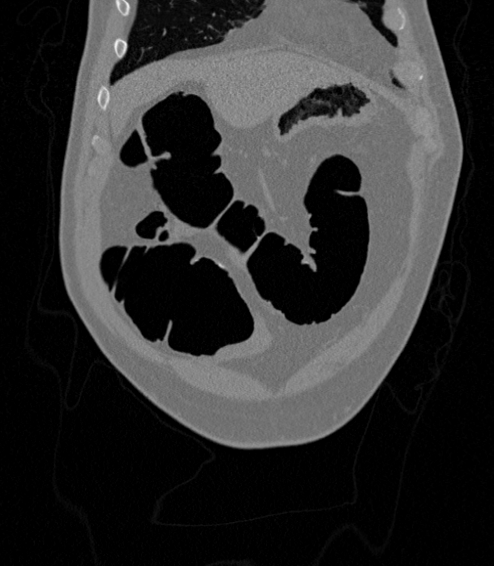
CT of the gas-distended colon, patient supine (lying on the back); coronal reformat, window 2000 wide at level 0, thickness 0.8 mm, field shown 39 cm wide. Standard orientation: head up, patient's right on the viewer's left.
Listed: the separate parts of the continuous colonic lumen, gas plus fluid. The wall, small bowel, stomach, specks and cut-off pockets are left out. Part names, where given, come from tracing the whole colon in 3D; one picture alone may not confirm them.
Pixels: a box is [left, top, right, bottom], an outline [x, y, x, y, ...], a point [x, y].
5 separate pieces of colon lumen.
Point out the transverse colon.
Transverse colon running into the right colic (hepatic) flexure, on the patient's right, [143, 92, 232, 227], 4.6 cm wide, gas only; near the midline, outline [237, 201, 242, 202, 243, 209, 250, 205, 254, 207, 257, 211, 256, 216, 263, 221, 263, 230, 260, 234, 255, 234, 256, 239, 245, 251, 228, 241, 217, 228, 222, 216], 2.8 cm wide, no fluid; on the patient's left, outline [335, 156, 351, 161, 360, 176, 357, 190, 333, 190, 344, 197, 358, 195, 363, 199, 368, 226, 366, 256, 353, 293, 337, 311, 318, 322, 313, 319, 297, 323, 261, 296, 247, 263, 262, 238, 271, 232, 283, 238, 284, 246, 290, 244, 299, 250, 301, 265, 317, 271, 311, 255, 317, 252, 310, 246, 310, 235, 319, 229, 311, 225, 312, 214, 304, 201, 318, 168], 4.0 cm wide, filled with gas.
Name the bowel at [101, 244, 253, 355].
Cecum near the ascending colon, 5.6 cm wide, no fluid.
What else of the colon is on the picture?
Right colic (hepatic) flexure, on the patient's right, outline [134, 131, 136, 131, 139, 137, 146, 159, 143, 162, 140, 162, 132, 166, 125, 164, 122, 161, 120, 154, 123, 146], 1.8 cm wide, no fluid.